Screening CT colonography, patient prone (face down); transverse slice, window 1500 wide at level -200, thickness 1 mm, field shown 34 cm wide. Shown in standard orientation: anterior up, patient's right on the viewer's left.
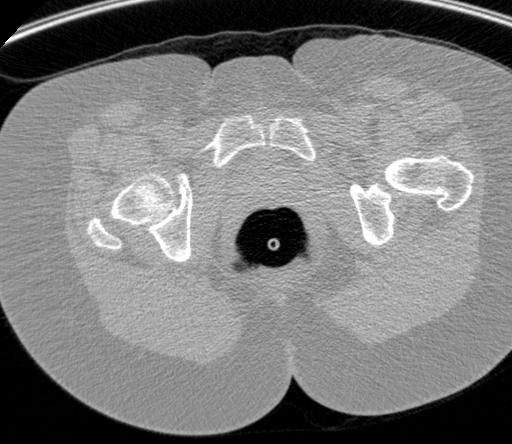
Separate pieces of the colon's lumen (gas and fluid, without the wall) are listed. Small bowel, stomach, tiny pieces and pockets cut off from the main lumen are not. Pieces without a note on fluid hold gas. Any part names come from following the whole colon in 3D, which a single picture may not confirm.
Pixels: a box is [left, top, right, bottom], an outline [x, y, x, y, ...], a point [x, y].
Level: about 14 cm below the top of the iliac crests. The open lumen of the colon shows in one place.
1. Rectum, near the midline: [237, 208, 305, 266]; 3.6 cm wide.